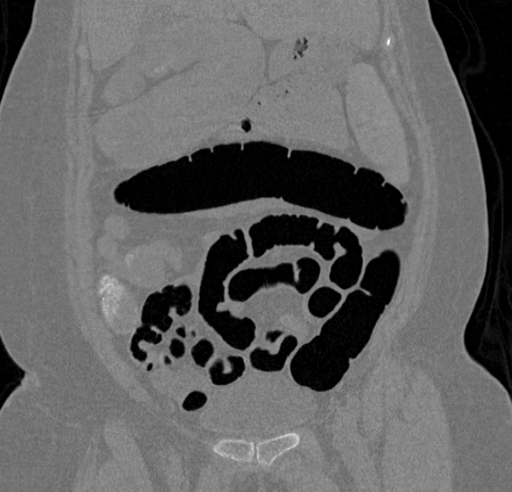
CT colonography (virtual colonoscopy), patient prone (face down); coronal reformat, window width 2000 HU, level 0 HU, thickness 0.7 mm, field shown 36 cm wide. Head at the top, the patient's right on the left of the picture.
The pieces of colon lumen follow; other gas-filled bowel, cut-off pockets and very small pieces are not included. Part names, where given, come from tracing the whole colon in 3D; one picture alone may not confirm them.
Boxes give (left top right bottom), outlines (x y x y ...) and points (x y), in pixels.
The open lumen of the colon shows in 5 places.
1. Transverse colon, on the patient's right: outline (192 19 221 22 193 26 190 30 195 33 255 36 254 45 246 53 254 56 256 67 248 90 241 96 242 108 230 124 205 133 203 139 176 155 162 155 156 162 140 166 114 160 103 152 91 131 103 115 116 109 103 94 115 78 108 72 126 68 124 64 131 61 130 56 139 53 139 43 150 36 160 38 178 23) (less an island that is not lumen, at outline (194 51 202 51 212 55 197 80 175 77 164 83 157 84 131 105 124 106 121 104 123 100 131 98 136 92 143 89 144 84 140 79 142 76 159 76 169 72 164 69 148 68 148 66 187 63 192 59 190 55)); 4.8 cm wide; filled with fluid, untagged (40 HU).
2. Cecum, on the patient's right: outline (104 236 112 237 122 253 136 246 152 245 157 253 165 254 159 259 165 276 158 285 143 287 121 279 137 308 137 313 131 317 136 321 128 330 108 327 108 320 115 317 105 313 94 297 94 284 98 280 97 276 93 276 96 268 103 272 112 270 106 268 100 255 102 248 97 244 98 239); 2.7 cm wide; fluid-filled, almost no gas.
3. Transverse colon, across the midline: outline (260 141 286 148 288 158 293 150 313 151 350 164 354 174 362 167 380 174 380 185 388 183 401 195 399 201 405 204 402 222 390 228 381 229 377 224 369 228 349 217 338 217 283 198 255 197 203 209 147 212 132 209 115 196 121 183 151 167 185 156 191 162 191 155 200 149 207 148 212 153 214 147 232 142 243 150 245 144); 3.9 cm wide; a trace of fluid.
4. Sigmoid colon near the descending colon, on the patient's left: outline (384 252 396 255 398 275 390 300 378 315 368 340 355 357 348 358 347 368 333 386 315 390 298 383 291 371 294 356 320 335 347 296 362 287 367 265); 3.4 cm wide; almost all gas.
5. Transverse colon near the splenic flexure, on the patient's left: outline (364 62 372 68 397 108 408 166 406 182 392 181 378 168 359 145 355 128 349 122 345 104 347 76); 3.3 cm wide; fluid-filled, almost no gas, untagged (90 HU).